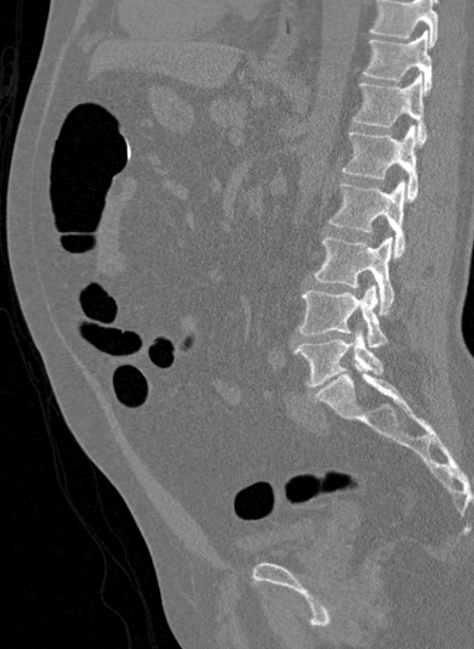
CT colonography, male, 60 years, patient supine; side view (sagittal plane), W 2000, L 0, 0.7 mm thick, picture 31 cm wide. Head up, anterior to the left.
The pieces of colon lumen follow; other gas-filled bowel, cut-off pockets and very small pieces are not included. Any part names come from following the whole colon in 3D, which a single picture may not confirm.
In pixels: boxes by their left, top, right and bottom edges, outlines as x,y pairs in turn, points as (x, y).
The plane lies 1 cm left of the midline. 5 separate pieces of colon lumen.
1. Colon: (l=51, t=103, r=126, b=231); 4.4 cm wide; gas, with bright residue at its wall.
2. Colon: (l=61, t=235, r=93, b=252); 1.1 cm wide; gas-filled, no fluid.
3. Colon: (l=114, t=366, r=146, b=406); 2.1 cm wide; no fluid.
4. Colon: (l=235, t=482, r=272, b=519); 2.1 cm wide; gas-filled, no fluid.
5. Colon: outline (332,473,347,476,349,480,348,483,340,488,332,490,322,490,320,488,315,494,302,501,292,501,286,494,287,484,297,476,312,476,319,481,321,486,323,481,326,480,327,475); 1.6 cm wide; no fluid.